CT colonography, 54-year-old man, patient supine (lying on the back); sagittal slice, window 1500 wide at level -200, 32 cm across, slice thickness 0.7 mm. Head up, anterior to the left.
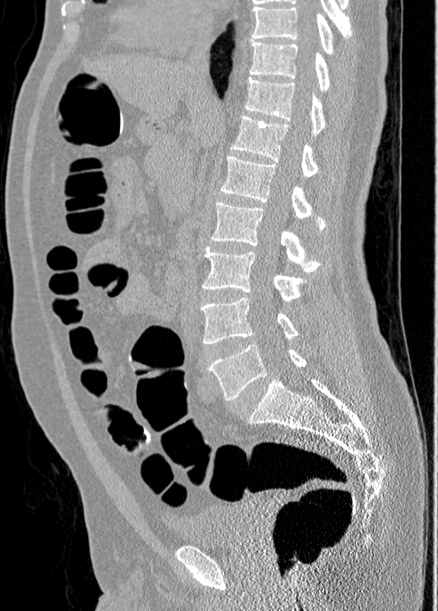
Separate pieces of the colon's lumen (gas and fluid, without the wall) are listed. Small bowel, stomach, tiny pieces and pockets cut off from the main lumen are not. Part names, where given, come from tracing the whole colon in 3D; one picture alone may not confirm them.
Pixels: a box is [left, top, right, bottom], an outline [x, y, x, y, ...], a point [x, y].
The plane lies in the midline. The open lumen of the colon shows in 11 places.
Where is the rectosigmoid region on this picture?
Outline [261, 443, 283, 444, 315, 453, 321, 460, 324, 457, 332, 463, 344, 474, 345, 480, 330, 476, 326, 479, 326, 475, 324, 479, 314, 478, 313, 474, 293, 488, 272, 486, 253, 492, 247, 485, 240, 498, 233, 501, 213, 493, 210, 483, 218, 449, 224, 445, 237, 446, 245, 454, 248, 465, 254, 447], 3.1 cm wide, gas, with bright residue at its wall.
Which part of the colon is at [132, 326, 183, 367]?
Sigmoid colon, 2.9 cm wide, no fluid.
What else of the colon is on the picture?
Transverse colon, [59, 73, 123, 145], 3.9 cm wide, a trace of fluid.
Transverse colon, [65, 171, 106, 210], 2.0 cm wide, filled with gas.
Transverse colon, [67, 209, 103, 233], 1.6 cm wide, gas only.
Transverse colon, [71, 158, 100, 170], 0.8 cm wide, filled with gas.
Sigmoid colon, [137, 371, 186, 431], 3.4 cm wide, gas only.
Sigmoid colon, [141, 454, 172, 493], 2.1 cm wide, filled with gas.
Sigmoid colon, outline [189, 420, 200, 433, 203, 443, 210, 449, 207, 454, 208, 461, 204, 475, 200, 483, 197, 484, 190, 479, 188, 474, 195, 465, 193, 463, 184, 466, 175, 462, 165, 451, 161, 441, 163, 434], 2.7 cm wide, no fluid.
Sigmoid colon, [162, 483, 186, 505], 1.4 cm wide, gas only.
Rectum, outline [342, 485, 349, 486, 352, 491, 356, 519, 345, 525, 338, 541, 320, 547, 311, 562, 302, 562, 294, 549, 292, 557, 287, 559, 293, 564, 281, 574, 280, 555, 276, 552, 273, 533, 282, 507, 289, 502, 301, 502, 301, 497, 308, 492, 337, 491], 3.7 cm wide, fluid fills about 5%, tagged (360 HU), up to 5 mm deep, fluid at [339, 485, 352, 494] and [350, 496, 356, 521].